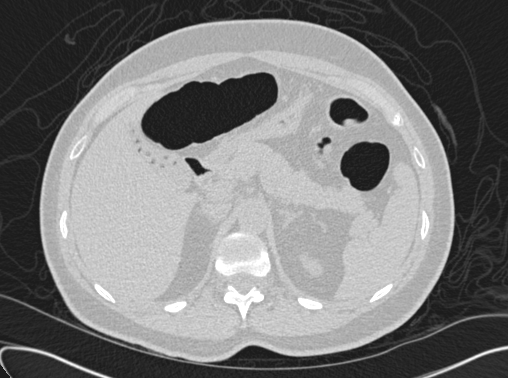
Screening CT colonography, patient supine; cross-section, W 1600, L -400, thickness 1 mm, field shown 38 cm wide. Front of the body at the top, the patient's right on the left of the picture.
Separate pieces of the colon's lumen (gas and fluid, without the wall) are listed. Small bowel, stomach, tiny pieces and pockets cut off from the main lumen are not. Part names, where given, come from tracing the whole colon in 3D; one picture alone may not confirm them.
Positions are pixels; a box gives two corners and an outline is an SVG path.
Level: about 12 cm above the iliac crests. Colon lumen: 3 pieces.
1. Transverse colon running into the right colic (hepatic) flexure, on the patient's right: outline M258 73L273 77L276 98L269 107L241 124L179 148H168L144 132L142 120L149 108L186 84L219 85L228 79Z; 4.3 cm wide; no fluid.
2. Transverse colon near the left colic (splenic) flexure, on the patient's left: x1=330 y1=99 x2=367 y2=123; 1.5 cm wide; gas only.
3. Descending colon near the left colic (splenic) flexure, on the patient's left: x1=341 y1=142 x2=388 y2=190; 3.1 cm wide; no fluid.
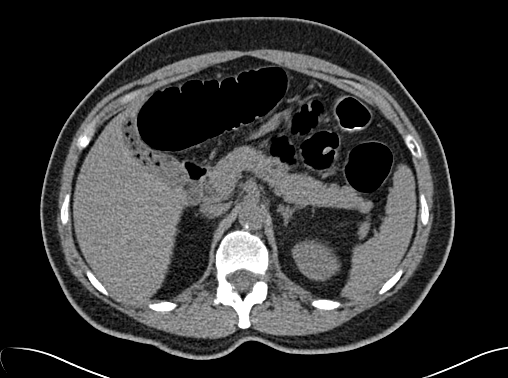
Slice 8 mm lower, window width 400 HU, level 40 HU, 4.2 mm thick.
3 separate pieces of colon lumen.
1. Transverse colon running into the right colic (hepatic) flexure, on the patient's right: outline M273 68L283 73L284 90L270 108L262 114L254 113L251 120H239L236 126L224 127L219 133L177 149L158 148L142 136L139 115L156 94L174 88L182 95L189 82H199L204 87L206 82L215 81L220 90L228 79L238 85L243 73Z; 4.2 cm wide; no fluid.
2. Transverse colon near the left colic (splenic) flexure, on the patient's left: x1=337 y1=98 x2=367 y2=127; 1.8 cm wide; gas-filled, no fluid.
3. Descending colon near the left colic (splenic) flexure, on the patient's left: x1=346 y1=144 x2=391 y2=190; 2.8 cm wide; filled with gas.
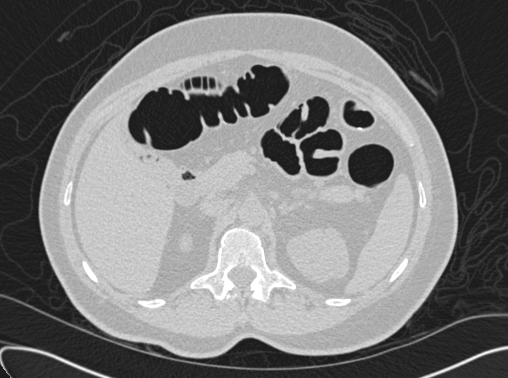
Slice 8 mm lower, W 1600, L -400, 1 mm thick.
The open lumen of the colon shows in 3 places.
1. Stretch from the transverse colon to the ascending colon, on the patient's right: outline M256 65L277 67L288 85L275 104H267L264 114L253 116L245 101L244 116L232 107L234 122L226 121L218 110V123L208 125L200 114L198 136L170 149L154 147L145 127L144 142L136 140L130 132L131 114L148 93L165 88L171 95L175 90L187 101L191 95L221 97L229 87L239 94L238 80H245L247 73L254 79L251 69Z; 3.8 cm wide; gas-filled, no fluid.
2. Transverse colon near the left colic (splenic) flexure, on the patient's left: outline M350 101L353 103L351 108L354 111H363L368 112L370 114L373 121L369 125L354 126L346 121L344 118V110L346 103Z; 1.2 cm wide; no fluid.
3. Descending colon near the left colic (splenic) flexure, on the patient's left: x1=349 y1=145 x2=392 y2=185; 2.9 cm wide; gas only.